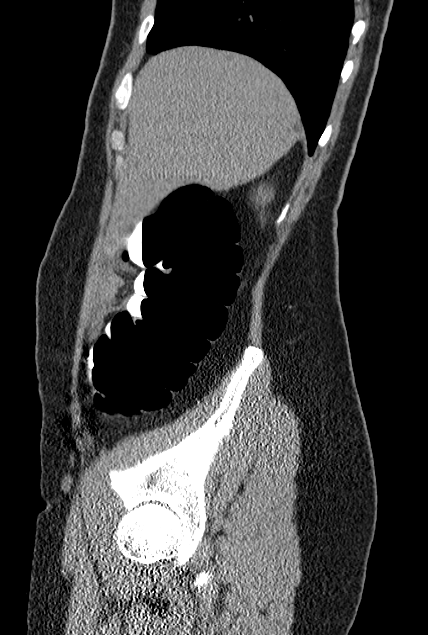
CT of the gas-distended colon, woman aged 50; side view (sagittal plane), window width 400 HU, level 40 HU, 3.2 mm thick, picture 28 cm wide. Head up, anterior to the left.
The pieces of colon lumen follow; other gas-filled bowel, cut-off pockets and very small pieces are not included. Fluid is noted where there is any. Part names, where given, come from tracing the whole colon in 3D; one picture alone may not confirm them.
Positions are pixels; a box gives two corners and an outline is an SVG path.
The fluid lies against the front wall of the bowel, so the patient is prone.
The plane lies 8 cm right of the midline. The open lumen of the colon shows in one place.
| Part | Place | Width | Content |
| --- | --- | --- | --- |
| right colic (hepatic) flexure running into the ascending colon | outline M189 187L210 192L203 203L215 197L227 202L236 222L232 244L240 249L241 263L232 274L237 285L227 304L213 302L225 309V321L214 338H203L208 345L201 357L187 360L193 369L183 385L161 387L168 392L163 405L103 407L99 397L111 402L91 381L95 346L103 337L113 341L119 314L126 313L135 328L144 320L127 308L142 271L168 276L174 270L165 267L163 257L148 265L134 262L129 239L141 219L157 215L170 196Z | 4.7 cm | fluid fills about 5%, tagged (690 HU), fluid at x1=128 y1=219 x2=145 y2=265 and x1=127 y1=271 x2=148 y2=317 |